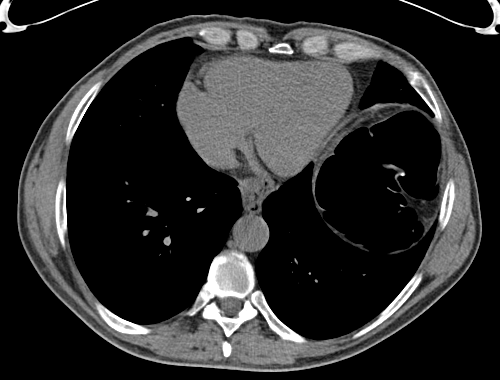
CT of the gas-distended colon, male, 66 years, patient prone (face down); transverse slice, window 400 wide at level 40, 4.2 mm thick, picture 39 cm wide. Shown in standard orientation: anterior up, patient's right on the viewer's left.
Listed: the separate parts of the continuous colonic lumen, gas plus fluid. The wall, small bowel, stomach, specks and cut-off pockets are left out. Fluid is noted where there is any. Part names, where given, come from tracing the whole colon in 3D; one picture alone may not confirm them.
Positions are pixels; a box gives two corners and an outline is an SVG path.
The slice lies about 24 cm above the iliac crests. Colon lumen: one piece.
1. Colonic loop, on the patient's left: outline M402 113L416 114L435 131L439 147L435 179L420 196H415L401 182L414 172L411 168L390 161L372 163L380 171L390 173L396 188L386 185L385 189L404 200L397 203L395 214L408 209L415 217L403 236L406 239L411 234L409 244L378 250L354 240L349 236L351 232L342 231L327 219L326 213L331 210L318 200L317 181L323 165L336 155L345 138L363 129L374 141L372 128Z; 4.9 cm wide.